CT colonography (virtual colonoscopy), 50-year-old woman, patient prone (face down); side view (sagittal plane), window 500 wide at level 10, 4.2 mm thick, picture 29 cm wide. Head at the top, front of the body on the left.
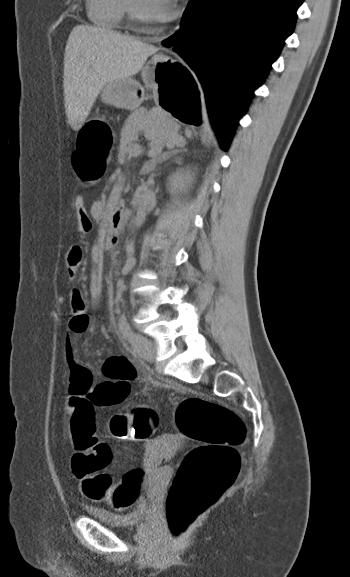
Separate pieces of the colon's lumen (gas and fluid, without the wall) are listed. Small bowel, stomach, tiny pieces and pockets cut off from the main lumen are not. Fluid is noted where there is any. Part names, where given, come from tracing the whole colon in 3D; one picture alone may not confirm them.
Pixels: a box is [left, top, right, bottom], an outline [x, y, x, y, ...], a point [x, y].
The plane lies 3 cm left of the midline. 5 separate pieces of colon lumen.
Colon at [73, 121, 110, 179]: 2.7 cm wide. Colon at [111, 417, 125, 435]: 1.3 cm wide. Colon at [134, 410, 148, 437]: 1.1 cm wide, gas-filled; some tagged residue lies along the wall. Colon at outline [207, 447, 233, 449, 238, 456, 237, 472, 233, 481, 212, 503, 198, 512, 186, 526, 174, 531, 167, 505, 171, 488, 186, 458, 194, 450]: 4.1 cm wide. Colon at [177, 399, 244, 442]: 3.1 cm wide.